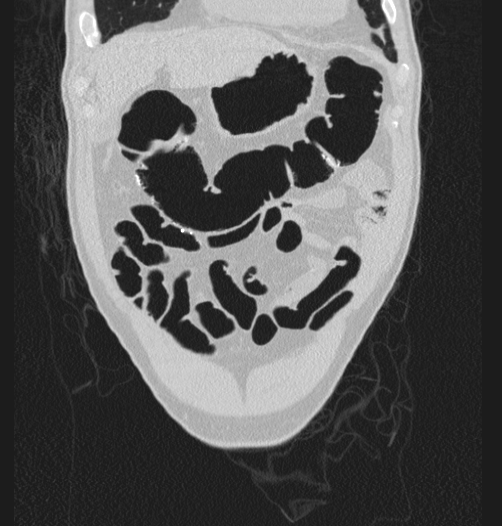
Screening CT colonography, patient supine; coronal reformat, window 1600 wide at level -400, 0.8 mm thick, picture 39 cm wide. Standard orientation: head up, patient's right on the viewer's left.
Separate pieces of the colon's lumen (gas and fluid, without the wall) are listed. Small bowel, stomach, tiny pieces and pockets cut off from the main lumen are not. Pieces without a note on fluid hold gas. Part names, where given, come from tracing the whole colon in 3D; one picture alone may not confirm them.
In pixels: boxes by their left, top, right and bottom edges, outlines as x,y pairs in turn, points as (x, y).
Colon lumen: 3 pieces.
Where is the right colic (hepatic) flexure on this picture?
On the patient's right, outline (155,90,170,93,190,109,195,119,191,123,193,130,187,133,181,123,170,137,153,138,144,150,124,144,118,139,123,116,131,110,138,98), 3.7 cm wide; on the patient's right, (l=122, t=150, r=137, b=160), 0.5 cm wide.
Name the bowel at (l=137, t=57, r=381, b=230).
Left colic (splenic) flexure running into the transverse colon, 4.2 cm wide, gas, with bright residue at its wall.